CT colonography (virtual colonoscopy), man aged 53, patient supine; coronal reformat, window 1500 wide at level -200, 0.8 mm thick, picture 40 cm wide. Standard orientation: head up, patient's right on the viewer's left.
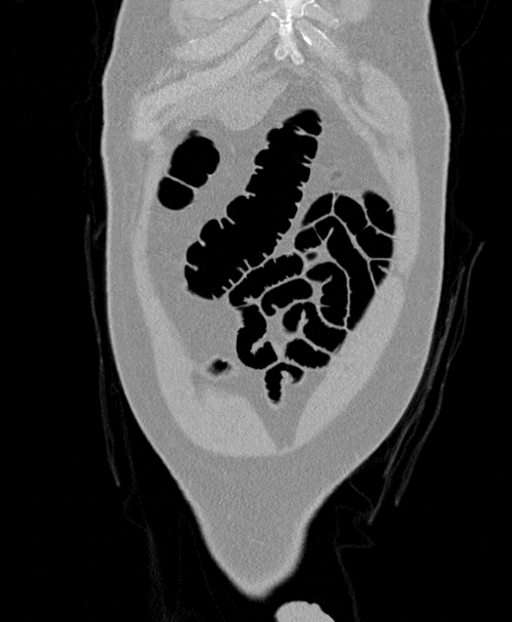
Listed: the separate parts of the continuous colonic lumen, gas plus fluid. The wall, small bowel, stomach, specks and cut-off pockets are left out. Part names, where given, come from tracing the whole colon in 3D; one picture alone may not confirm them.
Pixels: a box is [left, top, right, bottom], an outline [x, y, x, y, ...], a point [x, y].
Colon lumen: 3 pieces.
Transverse colon near the hepatic flexure, on the patient's right, at [158, 177, 192, 209]: 2.1 cm wide, filled with gas. Transverse colon near the hepatic flexure, on the patient's right, at outline [191, 133, 210, 140, 212, 147, 218, 154, 218, 161, 214, 170, 211, 173, 205, 173, 206, 179, 198, 187, 169, 172, 175, 151, 191, 137]: 3.0 cm wide, gas only. Transverse colon, across the midline, at outline [309, 110, 320, 130, 315, 134, 298, 125, 292, 130, 314, 138, 316, 149, 312, 158, 302, 155, 309, 162, 300, 163, 309, 172, 295, 186, 301, 196, 287, 230, 276, 233, 280, 238, 269, 254, 261, 253, 258, 264, 243, 258, 246, 270, 236, 266, 241, 276, 235, 282, 228, 278, 231, 285, 222, 285, 219, 296, 196, 293, 185, 275, 186, 265, 194, 272, 199, 268, 188, 261, 188, 249, 196, 242, 206, 245, 200, 235, 208, 221, 216, 220, 221, 230, 222, 218, 236, 222, 227, 207, 240, 196, 256, 196, 246, 189, 256, 169, 264, 168, 255, 160, 269, 149, 268, 134]: 3.6 cm wide, gas only.